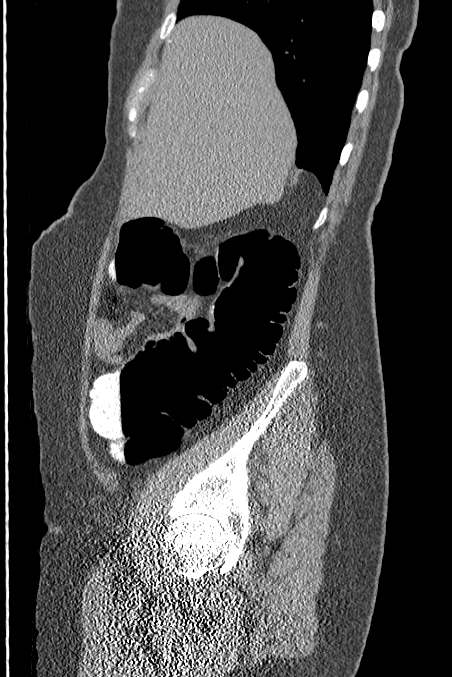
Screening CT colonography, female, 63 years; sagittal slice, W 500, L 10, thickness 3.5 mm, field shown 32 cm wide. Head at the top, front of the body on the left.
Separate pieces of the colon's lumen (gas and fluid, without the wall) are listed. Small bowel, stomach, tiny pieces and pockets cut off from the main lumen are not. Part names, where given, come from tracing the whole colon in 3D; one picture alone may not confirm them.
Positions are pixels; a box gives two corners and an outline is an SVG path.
Position: prone (lying on the front), as the fluid layers on the anterior side.
The plane lies 9 cm right of the midline. The open lumen of the colon shows in 3 places.
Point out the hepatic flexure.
Stretch from the hepatic flexure to the cecum, outline M257 232L267 242L279 237L291 244L298 260L292 269L296 277L285 286L293 289V301L277 311L283 321L267 320L281 329L271 353L257 348L264 361L252 357L255 368L244 366L246 378L231 370L234 383L220 388L224 396L216 402L197 392L194 397L209 413L194 416L193 424L159 410L181 431L171 449L120 461L110 453L113 437L91 427L89 393L95 380L146 353L149 342L154 352L162 340H176V333L199 355L187 323L202 319L204 329L216 335V303L246 264L239 252L230 277L223 278L220 249L232 238Z, 4.8 cm wide, fluid fills about 10%, contrast-tagged, about 360 HU, up to 28 mm deep, fluid at x1=88 y1=363 x2=127 y2=462; x1=194 y1=260 x2=217 y2=293, 1.5 cm wide, gas only.
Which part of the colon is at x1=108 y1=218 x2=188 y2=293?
Transverse colon, 3.6 cm wide, about 5% fluid, tagged bright, near 240 HU, up to 8 mm deep, fluid at x1=108 y1=259 x2=119 y2=279.